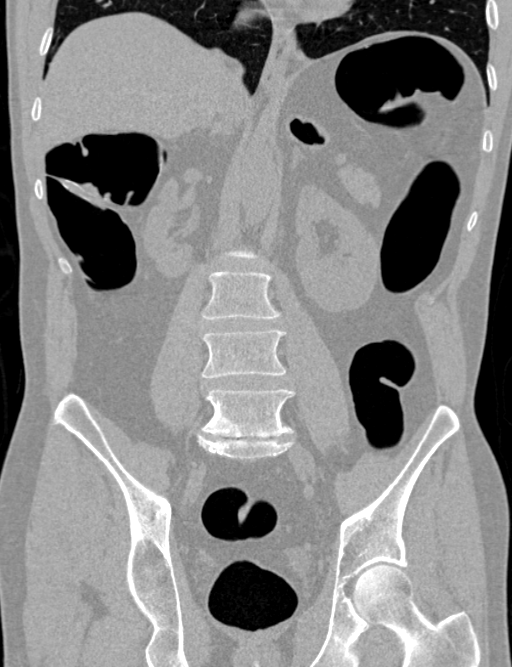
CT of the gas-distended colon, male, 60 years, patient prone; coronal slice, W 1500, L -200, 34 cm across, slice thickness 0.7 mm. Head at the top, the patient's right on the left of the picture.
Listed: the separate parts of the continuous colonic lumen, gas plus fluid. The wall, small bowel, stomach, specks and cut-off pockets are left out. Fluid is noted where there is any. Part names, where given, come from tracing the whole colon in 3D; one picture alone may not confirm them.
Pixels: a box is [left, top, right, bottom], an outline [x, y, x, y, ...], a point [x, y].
Colon lumen: 7 pieces.
1. Hepatic flexure, on the patient's right: [46, 134, 158, 204]; 3.8 cm wide.
2. Ascending colon near the hepatic flexure, on the patient's right: outline [47, 176, 93, 207, 113, 211, 128, 228, 134, 243, 135, 268, 124, 285, 114, 288, 89, 285, 87, 281, 94, 282, 81, 266, 84, 258, 73, 252, 62, 237, 48, 203]; 3.5 cm wide.
3. Rectum near the sigmoid colon, near the midline: [202, 488, 275, 540]; 2.3 cm wide.
4. Rectum, near the midline: [209, 561, 296, 630]; 4.1 cm wide.
5. Descending colon running into the splenic flexure, on the patient's left: [336, 36, 463, 125]; 3.9 cm wide.
6. Descending colon near the sigmoid colon, on the patient's left: [350, 341, 413, 447]; 2.9 cm wide.
7. Descending colon, on the patient's left: outline [433, 162, 448, 165, 458, 182, 447, 231, 430, 272, 404, 291, 391, 291, 382, 276, 385, 232, 417, 177]; 3.8 cm wide.